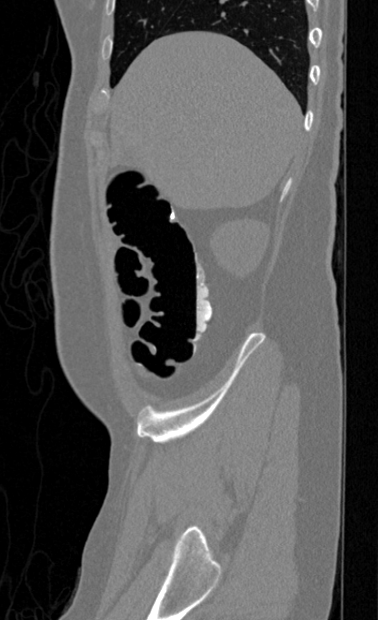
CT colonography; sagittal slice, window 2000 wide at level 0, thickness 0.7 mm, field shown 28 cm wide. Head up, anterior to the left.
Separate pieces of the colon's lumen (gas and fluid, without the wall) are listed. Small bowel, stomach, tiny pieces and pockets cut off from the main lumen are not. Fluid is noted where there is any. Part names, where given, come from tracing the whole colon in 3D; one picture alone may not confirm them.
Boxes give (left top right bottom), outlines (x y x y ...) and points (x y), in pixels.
Patient supine: fluid settles along the back wall.
The plane lies 9 cm right of the midline. The open lumen of the colon shows in one place.
1. Ascending colon: outline (126 172 143 178 136 188 152 186 155 199 169 204 168 221 182 228 196 254 211 307 200 337 186 339 191 355 164 360 174 368 165 377 132 354 136 341 156 354 139 331 146 322 160 328 152 316 165 313 150 308 161 295 155 290 155 263 122 241 125 234 116 234 117 222 109 220 108 187); 3.5 cm wide; fluid fills about 10%, tagged (560 HU), up to 14 mm deep, fluid at (193 253 211 339).